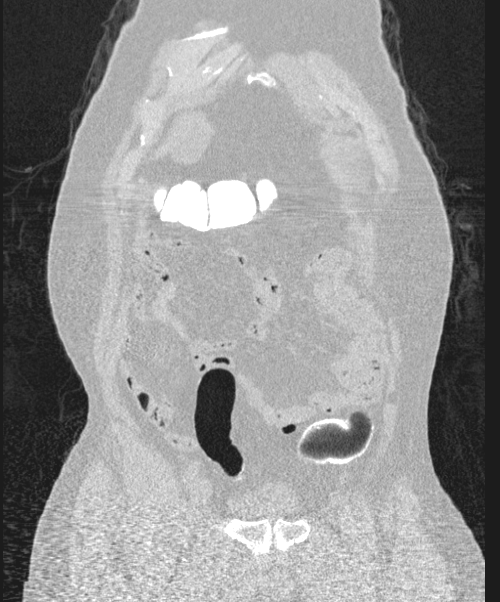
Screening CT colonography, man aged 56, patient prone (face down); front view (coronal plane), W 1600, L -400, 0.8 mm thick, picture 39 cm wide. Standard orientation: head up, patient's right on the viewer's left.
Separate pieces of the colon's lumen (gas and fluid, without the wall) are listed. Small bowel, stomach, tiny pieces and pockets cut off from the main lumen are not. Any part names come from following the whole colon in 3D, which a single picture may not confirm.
Pixels: a box is [left, top, right, bottom], an outline [x, y, x, y, ...], a point [x, y].
Colon lumen: 3 pieces.
| Part | Side | Place | Width | Content |
| --- | --- | --- | --- | --- |
| transverse colon | on the patient's right | [153, 179, 276, 230] | 3.6 cm | fluid-filled, almost no gas, tagged (740 HU) |
| sigmoid colon | on the patient's right | [195, 370, 241, 475] | 2.8 cm | filled with gas |
| sigmoid colon | on the patient's left | [298, 411, 372, 463] | 3.3 cm | part gas, part fluid |